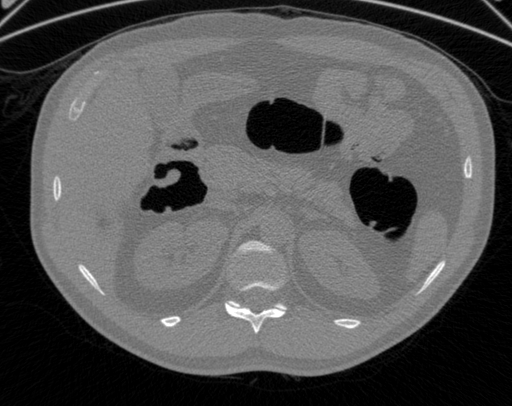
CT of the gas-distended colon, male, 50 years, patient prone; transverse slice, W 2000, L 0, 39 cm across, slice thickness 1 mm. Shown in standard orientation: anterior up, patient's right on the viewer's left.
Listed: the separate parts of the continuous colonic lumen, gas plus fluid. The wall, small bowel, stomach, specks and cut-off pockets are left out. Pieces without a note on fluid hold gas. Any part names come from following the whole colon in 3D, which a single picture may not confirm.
Pixels: a box is [left, top, right, bottom], an outline [x, y, x, y, ...], a point [x, y].
Level: about 18 cm above the top of the iliac crests. Colon lumen: 3 pieces.
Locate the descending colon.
On the patient's left, [350, 168, 416, 238], 3.4 cm wide.
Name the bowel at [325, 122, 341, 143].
Transverse colon near the left colic (splenic) flexure, 1.1 cm wide.
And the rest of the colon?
Transverse colon, near the midline, [247, 98, 321, 152], 3.7 cm wide.